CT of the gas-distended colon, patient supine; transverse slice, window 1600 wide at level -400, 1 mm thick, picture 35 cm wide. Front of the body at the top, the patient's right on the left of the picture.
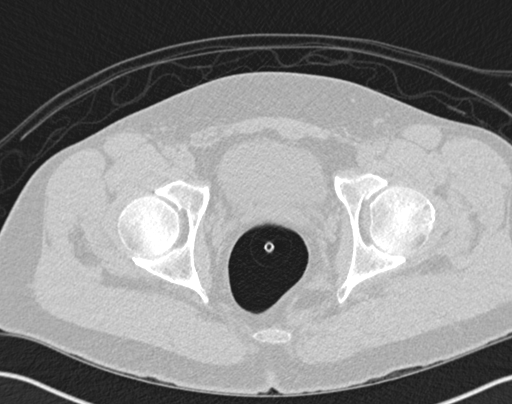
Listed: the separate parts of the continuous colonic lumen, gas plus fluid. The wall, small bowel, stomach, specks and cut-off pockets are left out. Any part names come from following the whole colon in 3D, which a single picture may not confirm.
Pixels: a box is [left, top, right, bottom], an outline [x, y, x, y, ...], a point [x, y].
Level: about 14 cm below the top of the iliac crests. One piece of colon lumen.
1. Rectum, near the midline: [229, 226, 307, 312]; 4.8 cm wide; no fluid.
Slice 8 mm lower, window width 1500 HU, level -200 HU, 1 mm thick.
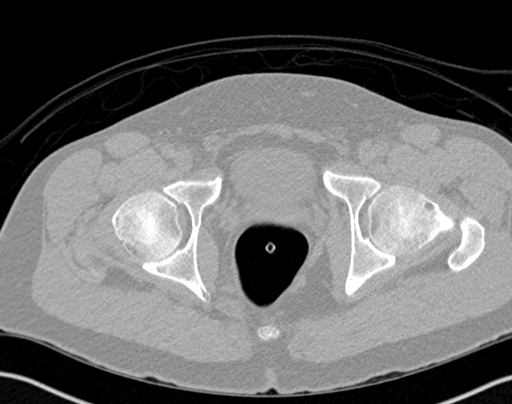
The open lumen of the colon shows in one place.
1. Rectum, near the midline: [236, 225, 307, 305]; 4.3 cm wide; no fluid.
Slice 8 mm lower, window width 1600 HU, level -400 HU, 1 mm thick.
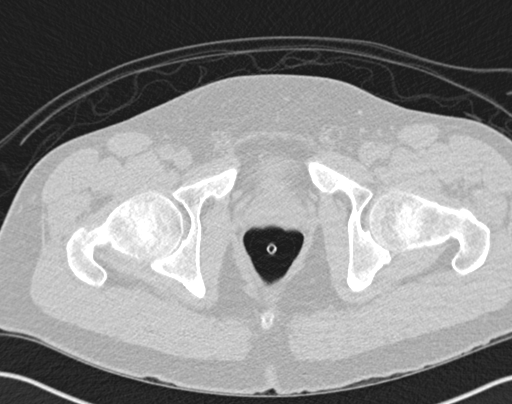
The open lumen of the colon shows in one place.
1. Rectum, near the midline: [244, 228, 302, 281]; 3.1 cm wide; no fluid.